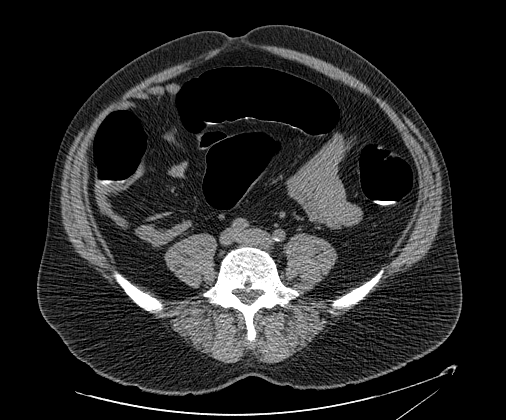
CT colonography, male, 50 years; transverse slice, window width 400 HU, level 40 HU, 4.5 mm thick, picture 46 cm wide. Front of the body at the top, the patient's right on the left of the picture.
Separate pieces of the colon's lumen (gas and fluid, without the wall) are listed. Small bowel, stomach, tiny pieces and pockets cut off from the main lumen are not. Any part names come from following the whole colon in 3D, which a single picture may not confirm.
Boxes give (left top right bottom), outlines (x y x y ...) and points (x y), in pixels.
Position: supine, as the fluid layers on the posterior side.
The slice lies at the top of the iliac crests. 4 separate pieces of colon lumen.
1. Cecum, on the patient's right: (95 112 145 185); 4.3 cm wide; a little fluid, up to 8 mm deep, fluid at (99 177 106 185).
2. Sigmoid colon, across the midline: (179 68 338 133); 4.6 cm wide; gas only.
3. Sigmoid colon, near the midline: (204 135 270 208); 4.6 cm wide; filled with gas.
4. Sigmoid colon, on the patient's left: (361 148 411 204); 3.6 cm wide; 5% of it is fluid, tagged bright, near 680 HU, up to 6 mm deep, fluid at (374 199 395 204).
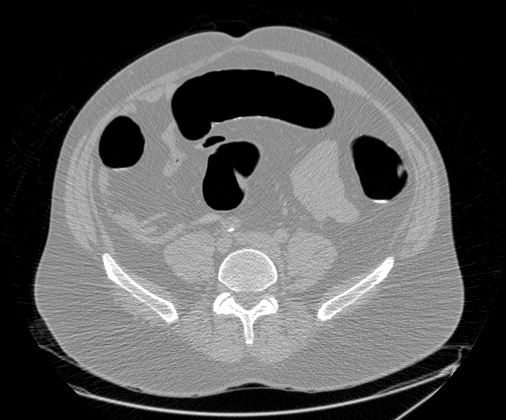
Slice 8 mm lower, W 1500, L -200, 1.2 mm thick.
The open lumen of the colon shows in 4 places.
1. Cecum, on the patient's right: (99 117 143 167); 4.0 cm wide; filled with gas.
2. Sigmoid colon, across the midline: outline (228 70 272 72 318 90 329 100 332 115 319 127 268 115 239 115 212 120 201 137 187 138 173 113 175 92 188 80); 4.5 cm wide; gas only.
3. Sigmoid colon, near the midline: (203 142 258 209); 3.3 cm wide; gas-filled, no fluid.
4. Sigmoid colon, on the patient's left: (353 136 406 203); 3.7 cm wide; a little fluid, tagged (370 HU), up to 6 mm deep, fluid at (373 198 387 203).
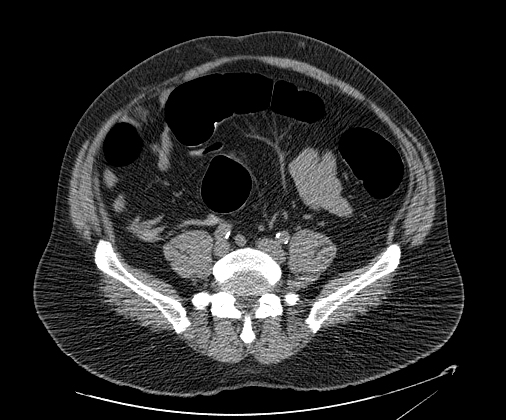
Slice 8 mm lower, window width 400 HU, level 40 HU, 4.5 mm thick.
The open lumen of the colon shows in 5 places.
1. Cecum, on the patient's right: (107 125 139 163); 2.9 cm wide; gas-filled, no fluid.
2. Sigmoid colon, on the patient's right: outline (242 74 256 75 269 82 268 103 245 111 237 111 232 104 229 114 212 122 207 138 192 144 183 142 166 114 171 94 182 85 204 77 219 75 224 81 226 75); 4.5 cm wide; no fluid.
3. Sigmoid colon, near the midline: (202 156 250 211); 4.1 cm wide; gas-filled, no fluid.
4. Sigmoid colon, on the patient's left: outline (281 82 291 85 299 95 306 93 314 96 320 104 320 113 312 119 306 119 291 112 277 110 273 106 273 98 275 87); 2.3 cm wide; no fluid.
5. Sigmoid colon, on the patient's left: (341 129 402 196); 3.9 cm wide; filled with gas.